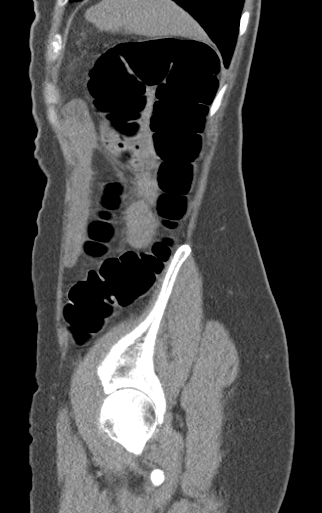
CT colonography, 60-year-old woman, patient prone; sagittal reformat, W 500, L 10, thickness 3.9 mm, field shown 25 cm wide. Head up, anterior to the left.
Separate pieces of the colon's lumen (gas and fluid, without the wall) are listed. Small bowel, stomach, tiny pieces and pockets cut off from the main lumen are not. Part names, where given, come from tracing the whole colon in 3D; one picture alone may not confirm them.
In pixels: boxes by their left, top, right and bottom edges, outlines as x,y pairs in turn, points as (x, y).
The plane lies 10 cm left of the midline. Colon lumen: 7 pieces.
Sigmoid colon near the descending colon at outline (127,253,134,254,139,260,143,256,153,257,162,264,160,270,156,271,149,265,153,281,125,304,114,293,102,296,101,300,109,310,100,317,99,328,95,331,81,330,84,337,78,336,65,315,67,305,76,305,70,298,70,291,79,283,86,283,91,271,100,282,105,283,106,277,100,271,103,264,110,259,116,259,120,264,121,257): 2.8 cm wide, no fluid. Transverse colon at (l=88, t=243, r=102, b=253): 0.8 cm wide, gas only. Stretch from the descending colon to the transverse colon at outline (166,39,201,43,218,60,218,71,210,73,217,82,211,100,196,102,207,109,201,130,194,133,199,136,199,146,191,160,162,158,154,139,157,132,151,128,155,103,161,100,157,90,167,83,175,64,172,59,163,77,148,83,114,49,125,74,144,87,142,93,133,96,144,98,142,108,125,113,136,115,134,118,114,120,110,117,112,111,98,107,95,101,102,98,94,96,89,88,90,73,109,50,120,44): 3.7 cm wide, gas only. Transverse colon at (l=91, t=223, r=109, b=240): 1.4 cm wide, gas only. Junction of the sigmoid and descending colon at (l=153, t=244, r=168, b=259): 1.0 cm wide, filled with gas. Descending colon at (l=159, t=163, r=190, b=193): 2.2 cm wide, gas-filled, no fluid. Descending colon at (l=159, t=195, r=184, b=218): 1.7 cm wide, filled with gas.